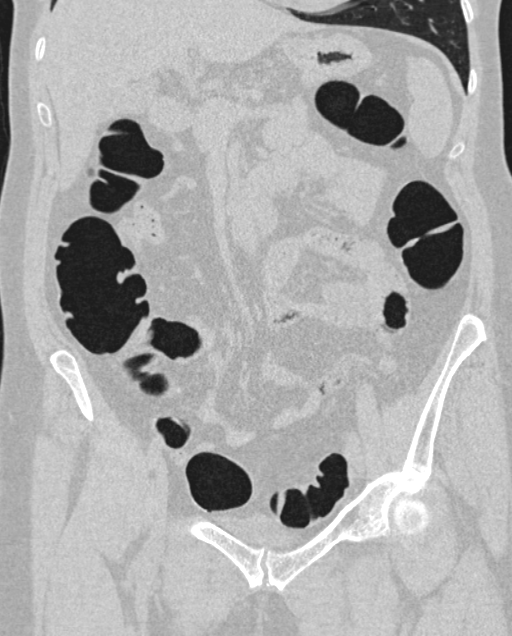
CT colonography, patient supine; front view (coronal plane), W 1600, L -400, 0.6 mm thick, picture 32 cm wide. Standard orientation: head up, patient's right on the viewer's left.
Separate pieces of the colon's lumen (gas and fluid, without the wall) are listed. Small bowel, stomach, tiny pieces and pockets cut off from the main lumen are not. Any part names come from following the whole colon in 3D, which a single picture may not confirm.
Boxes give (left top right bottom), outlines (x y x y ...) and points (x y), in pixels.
Colon lumen: 9 pieces.
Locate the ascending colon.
Ascending colon near the cecum, on the patient's right, (55 218 148 352), 4.0 cm wide, gas-filled, no fluid; on the patient's right, (91 170 137 211), 1.7 cm wide, no fluid.
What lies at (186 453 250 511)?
Sigmoid colon, 3.2 cm wide, no fluid.
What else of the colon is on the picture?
Right colic (hepatic) flexure, on the patient's right, outline (119 120 136 123 146 144 162 156 162 167 154 176 144 177 136 173 122 172 106 167 102 163 103 155 99 146 101 139 123 133 110 128), 2.5 cm wide, filled with gas.
Cecum, on the patient's right, (128 354 150 369), 0.6 cm wide, filled with gas.
Cecum, on the patient's right, (137 374 163 392), 1.0 cm wide, no fluid.
Sigmoid colon, on the patient's left, outline (331 454 339 454 346 466 347 485 342 490 341 496 335 500 325 515 314 517 310 513 304 526 284 524 281 514 287 490 298 490 305 497 310 485 319 489 321 485 317 476 324 475 320 465), 1.7 cm wide, gas-filled, no fluid.
Splenic flexure running into the transverse colon, on the patient's left, outline (329 82 344 82 355 88 358 93 355 110 367 96 378 97 386 102 400 115 403 123 401 130 385 144 373 144 351 135 347 128 333 123 318 109 317 92), 2.6 cm wide, filled with gas.
Descending colon, on the patient's left, (388 182 462 287), 3.0 cm wide, gas only.